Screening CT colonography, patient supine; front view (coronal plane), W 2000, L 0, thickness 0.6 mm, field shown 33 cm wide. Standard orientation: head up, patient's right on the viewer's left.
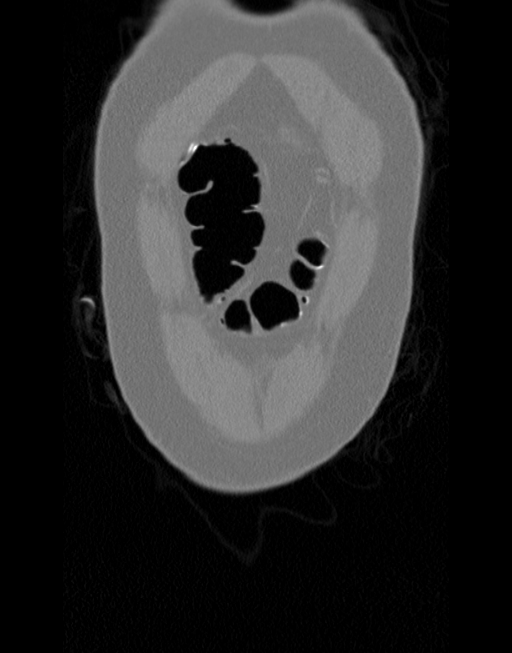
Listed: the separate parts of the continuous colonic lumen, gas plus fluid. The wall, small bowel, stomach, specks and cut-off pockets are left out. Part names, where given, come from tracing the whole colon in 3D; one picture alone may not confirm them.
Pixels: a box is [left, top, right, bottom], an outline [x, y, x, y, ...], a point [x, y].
The open lumen of the colon shows in 5 places.
Transverse colon near the right colic (hepatic) flexure, near the midline, at [179, 144, 263, 299]: 3.2 cm wide, gas, with bright residue at its wall. Transverse colon, near the midline, at [225, 301, 249, 329]: 1.4 cm wide, filled with gas. Transverse colon, near the midline, at [251, 282, 298, 327]: 2.5 cm wide, gas-filled, no fluid. Transverse colon, on the patient's left, at [291, 261, 313, 287]: 1.1 cm wide, no fluid. Transverse colon, on the patient's left, at [298, 241, 323, 265]: 1.1 cm wide, no fluid.